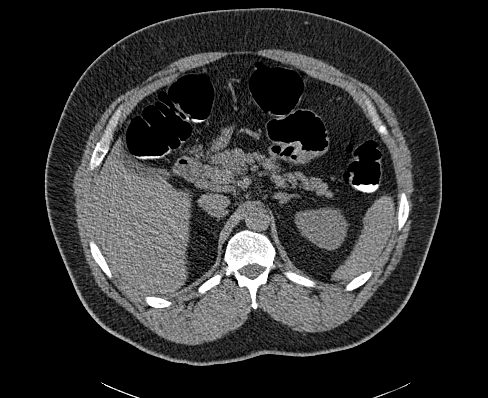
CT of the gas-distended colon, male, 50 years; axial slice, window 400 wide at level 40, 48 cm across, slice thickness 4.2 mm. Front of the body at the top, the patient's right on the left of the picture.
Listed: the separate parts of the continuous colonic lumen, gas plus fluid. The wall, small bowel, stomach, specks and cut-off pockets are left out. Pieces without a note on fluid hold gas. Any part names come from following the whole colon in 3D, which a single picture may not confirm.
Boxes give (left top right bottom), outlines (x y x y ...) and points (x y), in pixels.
Patient supine (face up): fluid settles along the back wall.
The slice lies about 13 cm above the top of the iliac crests. The open lumen of the colon shows in 5 places.
| Part | Side | Place | Width | Content |
| --- | --- | --- | --- | --- |
| hepatic flexure running into the ascending colon | on the patient's right | outline (159 103 182 122 186 122 190 126 190 131 183 139 176 134 178 144 172 147 167 142 166 150 157 157 138 158 134 156 127 143 129 128 136 119 140 119 147 128 151 128 152 124 143 114 145 109 151 106 165 119 167 115 157 105) | 3.1 cm | gas |
| hepatic flexure | on the patient's right | (160 94 171 105) | 0.6 cm | gas |
| hepatic flexure | on the patient's right | (169 76 212 118) | 3.1 cm | gas-filled; some tagged residue lies along the wall |
| transverse colon | near the midline | (250 67 302 113) | 3.7 cm | gas |
| descending colon | on the patient's left | outline (369 141 373 143 372 148 380 154 377 158 372 158 370 160 374 164 378 165 378 175 373 182 377 186 372 191 363 191 354 186 353 181 357 170 352 168 351 164 354 162 358 163 361 160 361 156 356 151) | 2.1 cm | 15% of it is fluid, tagged (510 HU), up to 10 mm deep, fluid at (354 182 377 191) |